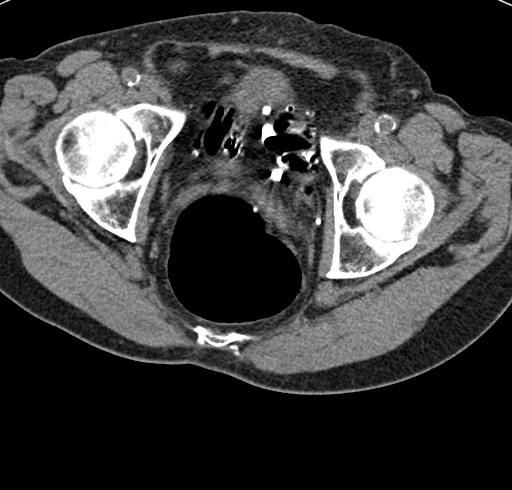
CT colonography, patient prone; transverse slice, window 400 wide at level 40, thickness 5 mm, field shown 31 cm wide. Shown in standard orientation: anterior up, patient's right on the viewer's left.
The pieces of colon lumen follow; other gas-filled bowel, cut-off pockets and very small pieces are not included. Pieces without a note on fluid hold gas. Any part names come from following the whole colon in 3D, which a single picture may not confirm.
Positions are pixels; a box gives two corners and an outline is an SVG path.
Height: about 14 cm below the top of the iliac crests. The open lumen of the colon shows in 3 places.
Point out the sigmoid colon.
On the patient's right, x1=206 y1=132 x2=221 y2=144, 0.7 cm wide; near the midline, x1=265 y1=136 x2=295 y2=147, 0.7 cm wide, gas, with bright residue at its wall.
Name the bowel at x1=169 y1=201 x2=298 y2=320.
Rectum, 5.1 cm wide.